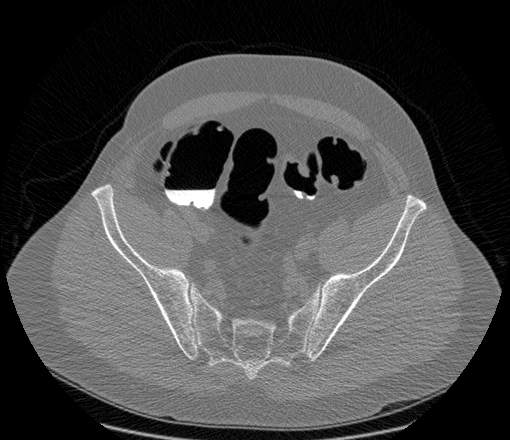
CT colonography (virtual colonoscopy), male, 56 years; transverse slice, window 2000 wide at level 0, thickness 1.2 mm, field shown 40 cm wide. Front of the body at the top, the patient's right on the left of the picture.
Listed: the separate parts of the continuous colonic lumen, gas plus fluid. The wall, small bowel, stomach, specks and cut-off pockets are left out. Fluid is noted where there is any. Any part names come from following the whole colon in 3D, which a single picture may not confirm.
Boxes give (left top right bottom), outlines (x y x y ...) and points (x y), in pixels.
Patient supine: fluid settles along the back wall.
The slice lies about 8 cm below the iliac crests. Colon lumen: 5 pieces.
Ascending colon near the cecum, on the patient's right, at (161 142 171 160): 0.5 cm wide. Cecum near the ascending colon, on the patient's right, at (165 121 232 208): 3.9 cm wide, about 20% fluid, tagged (1510 HU), up to 17 mm deep, fluid at (166 187 214 208). Upper rectum or lowest sigmoid colon, near the midline, at (221 129 276 225): 3.0 cm wide. Sigmoid colon, on the patient's left, at outline (310 155 314 155 317 167 317 172 314 174 315 179 312 183 315 188 314 197 312 199 299 198 294 195 292 187 287 183 284 174 288 165 287 163 296 163 297 172 302 177 309 178 311 170 308 160): 1.6 cm wide, 15% of it is fluid, contrast-tagged, about 790 HU, fluid at (292 187 314 199). Sigmoid colon near the descending colon, on the patient's left, at outline (328 137 332 138 331 143 333 145 337 144 337 139 344 141 350 151 355 151 359 154 364 166 365 163 361 177 355 179 352 185 345 189 338 187 340 180 336 174 330 174 330 181 328 181 322 173 323 160 318 144 322 139): 2.3 cm wide.